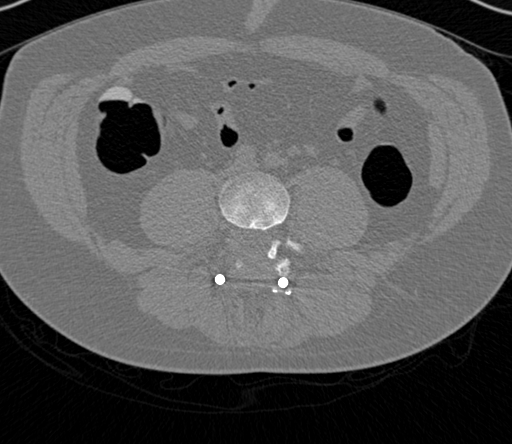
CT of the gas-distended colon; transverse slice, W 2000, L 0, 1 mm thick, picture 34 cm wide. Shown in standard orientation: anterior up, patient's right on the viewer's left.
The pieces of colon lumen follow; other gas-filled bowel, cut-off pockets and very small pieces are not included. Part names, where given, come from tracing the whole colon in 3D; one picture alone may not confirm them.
Positions are pixels; a box gives two corners and an outline is an SVG path.
The fluid lies against the front wall of the bowel, so the patient is prone.
Height: at the iliac crests. 2 separate pieces of colon lumen.
| Part | Side | Place | Width | Content |
| --- | --- | --- | --- | --- |
| cecum | on the patient's right | x1=97 y1=87 x2=159 y2=172 | 3.5 cm | about 10% fluid, tagged bright, near 340 HU, up to 13 mm deep, fluid at x1=100 y1=87 x2=144 y2=105 |
| descending colon near the sigmoid colon | on the patient's left | x1=362 y1=146 x2=411 y2=205 | 3.0 cm | gas only |